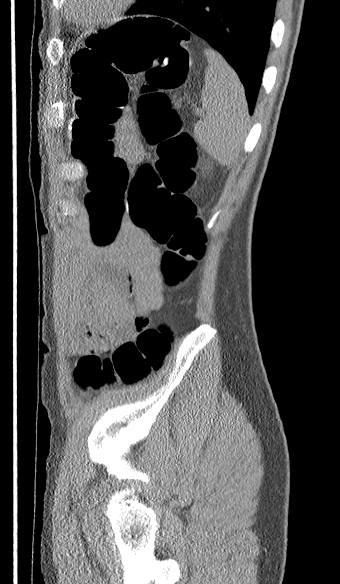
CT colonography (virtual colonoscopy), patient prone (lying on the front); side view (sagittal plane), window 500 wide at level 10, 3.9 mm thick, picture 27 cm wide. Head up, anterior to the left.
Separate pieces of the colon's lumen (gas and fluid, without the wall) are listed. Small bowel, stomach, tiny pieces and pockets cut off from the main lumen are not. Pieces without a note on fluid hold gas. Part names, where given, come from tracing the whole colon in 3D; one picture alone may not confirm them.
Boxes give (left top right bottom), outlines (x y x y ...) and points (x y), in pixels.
The plane lies 10 cm left of the midline. The open lumen of the colon shows in 7 places.
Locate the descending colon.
Outline (144 165 149 165 159 180 155 190 164 190 170 197 183 196 194 206 191 220 199 219 205 238 199 257 181 252 184 248 181 245 170 247 168 245 174 233 160 242 146 227 134 221 129 195 132 182), 3.2 cm wide; (140 93 179 143), 2.5 cm wide; (157 133 194 191), 2.5 cm wide; (163 252 191 280), 1.7 cm wide.
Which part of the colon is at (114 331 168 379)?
Junction of the sigmoid and descending colon, 2.1 cm wide.
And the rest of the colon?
Left colic (splenic) flexure running into the transverse colon, outline (138 17 164 19 171 30 187 32 177 43 187 54 187 68 180 84 164 87 150 83 147 73 168 66 166 54 160 60 154 55 149 66 134 72 109 62 123 77 126 95 124 105 111 107 119 114 105 124 111 132 104 140 111 143 111 157 124 163 127 177 117 229 110 241 98 244 86 205 87 195 96 192 88 183 90 170 72 153 68 143 74 140 66 135 69 122 81 119 72 103 83 100 73 90 73 76 81 73 73 71 72 57 94 49 89 38), 3.7 cm wide, a little fluid, about 130 HU, up to 7 mm deep, fluid at (72 101 76 109) and (66 120 74 139).
Sigmoid colon near the descending colon, (76 357 112 384), 1.8 cm wide.